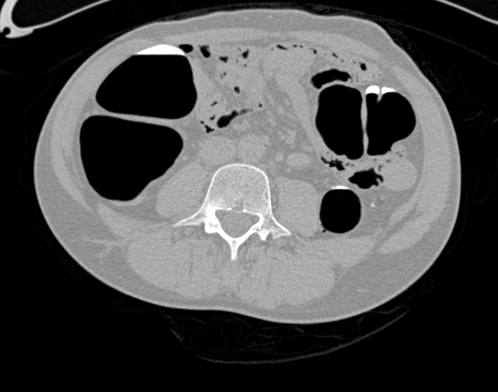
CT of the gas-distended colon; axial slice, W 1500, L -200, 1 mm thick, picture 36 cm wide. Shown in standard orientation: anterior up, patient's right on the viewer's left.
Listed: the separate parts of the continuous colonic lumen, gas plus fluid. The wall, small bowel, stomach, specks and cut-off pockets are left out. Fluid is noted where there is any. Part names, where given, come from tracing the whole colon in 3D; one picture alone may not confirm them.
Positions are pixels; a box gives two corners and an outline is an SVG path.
Position: prone, as the fluid layers on the front side.
The slice lies at the top of the iliac crests. Colon lumen: 5 pieces.
1. Cecum, on the patient's right: x1=80 y1=116 x2=181 y2=199; 5.4 cm wide.
2. Ascending colon, on the patient's right: x1=96 y1=45 x2=195 y2=118; 5.0 cm wide; 5% of it is fluid, tagged bright, near 1060 HU, up to 8 mm deep, fluid at x1=136 y1=45 x2=182 y2=55.
3. Transverse colon, on the patient's left: x1=316 y1=85 x2=362 y2=158; 3.2 cm wide.
4. Descending colon near the sigmoid colon, on the patient's left: x1=320 y1=190 x2=359 y2=232; 2.9 cm wide; gas-filled; some tagged residue lies along the wall.
5. Transverse colon, on the patient's left: x1=366 y1=86 x2=414 y2=154; 3.3 cm wide; 10% of it is fluid, tagged (1060 HU), up to 9 mm deep, fluid at x1=366 y1=86 x2=395 y2=97.
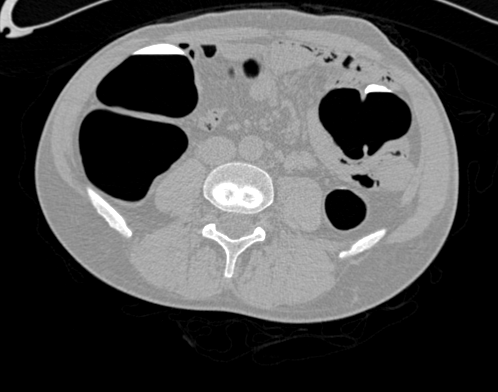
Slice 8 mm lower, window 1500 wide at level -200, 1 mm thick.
The open lumen of the colon shows in 5 places.
1. Cecum, on the patient's right: x1=79 y1=110 x2=187 y2=200; 5.7 cm wide.
2. Ascending colon near the cecum, on the patient's right: x1=97 y1=44 x2=197 y2=116; 5.0 cm wide; fluid fills about 10%, tagged bright, near 1070 HU, up to 9 mm deep, fluid at x1=133 y1=44 x2=182 y2=55.
3. Sigmoid colon, near the midline: x1=244 y1=60 x2=257 y2=75; 0.9 cm wide.
4. Transverse colon, on the patient's left: x1=319 y1=84 x2=410 y2=158; 3.5 cm wide; 5% of it is fluid, tagged bright, near 1160 HU, up to 8 mm deep, fluid at x1=365 y1=84 x2=391 y2=94.
5. Sigmoid-descending junction, on the patient's left: x1=325 y1=190 x2=365 y2=229; 2.6 cm wide.
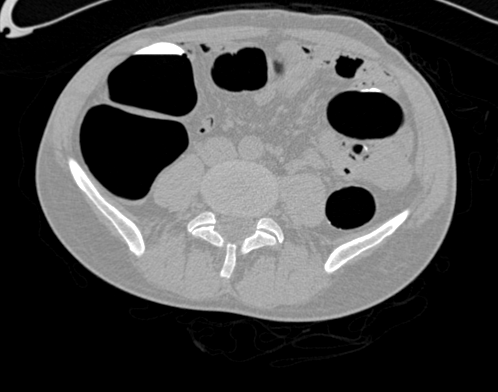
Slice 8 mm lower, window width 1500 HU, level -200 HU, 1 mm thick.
The open lumen of the colon shows in 5 places.
1. Cecum, on the patient's right: x1=80 y1=105 x2=187 y2=199; 5.6 cm wide.
2. Upper cecum or lowest ascending colon, on the patient's right: x1=108 y1=42 x2=196 y2=115; 4.7 cm wide; about 10% fluid, tagged bright, near 1080 HU, up to 10 mm deep, fluid at x1=134 y1=42 x2=182 y2=55.
3. Sigmoid colon, near the midline: x1=212 y1=48 x2=266 y2=90; 2.9 cm wide.
4. Sigmoid-descending junction, on the patient's left: x1=326 y1=187 x2=374 y2=228; 2.9 cm wide.
5. Transverse colon, on the patient's left: x1=327 y1=88 x2=402 y2=138; 3.5 cm wide; a little fluid, tagged (580 HU), up to 4 mm deep, fluid at x1=361 y1=88 x2=381 y2=92.